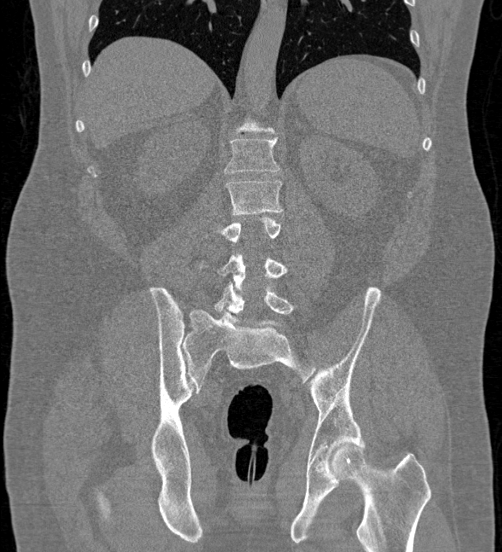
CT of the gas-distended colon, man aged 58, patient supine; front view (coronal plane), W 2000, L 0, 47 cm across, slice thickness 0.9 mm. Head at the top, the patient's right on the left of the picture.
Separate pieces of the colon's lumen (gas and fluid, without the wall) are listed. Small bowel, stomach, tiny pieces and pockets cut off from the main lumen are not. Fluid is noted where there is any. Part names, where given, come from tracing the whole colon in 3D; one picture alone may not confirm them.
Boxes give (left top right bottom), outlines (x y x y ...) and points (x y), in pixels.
Colon lumen: one piece.
1. Rectum, near the midline: outline (257 385 263 387 271 398 271 410 263 431 267 438 262 445 266 449 267 459 263 473 255 479 256 453 261 446 256 443 255 438 250 445 246 479 242 479 236 469 237 452 248 445 250 440 231 435 228 412 239 391 242 392 247 386); 3.8 cm wide.